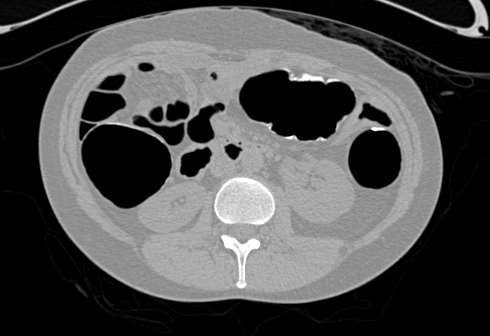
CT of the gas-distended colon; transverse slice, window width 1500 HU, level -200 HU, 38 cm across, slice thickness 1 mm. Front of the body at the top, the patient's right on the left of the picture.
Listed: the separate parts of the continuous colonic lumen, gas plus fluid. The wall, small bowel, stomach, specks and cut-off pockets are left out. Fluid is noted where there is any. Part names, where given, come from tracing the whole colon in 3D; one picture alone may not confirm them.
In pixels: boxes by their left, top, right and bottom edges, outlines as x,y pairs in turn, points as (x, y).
Patient prone (face down): fluid settles along the anterior wall.
Height: about 8 cm above the iliac crests. 3 separate pieces of colon lumen.
1. Ascending colon near the right colic (hepatic) flexure, on the patient's right: (l=82, t=125, r=170, b=207); 5.7 cm wide; gas, with bright residue at its wall.
2. Transverse colon, on the patient's left: (l=240, t=71, r=354, b=139); 4.8 cm wide; fluid fills about 5%, contrast-tagged, about 600 HU, up to 8 mm deep, fluid at (l=291, t=75, r=334, b=84).
3. Descending colon, on the patient's left: (l=349, t=130, r=400, b=188); 4.0 cm wide; gas-filled; some tagged residue lies along the wall.
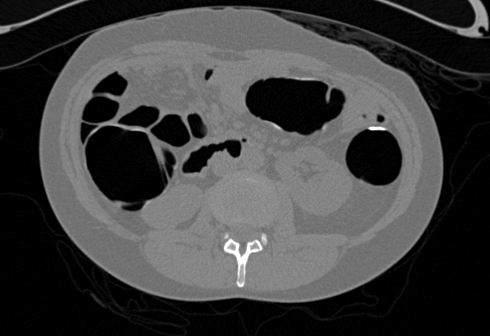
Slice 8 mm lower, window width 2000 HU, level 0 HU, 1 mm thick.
Colon lumen: 4 pieces.
1. Ascending colon near the right colic (hepatic) flexure, on the patient's right: (l=86, t=126, r=166, b=210); 5.1 cm wide; gas-filled; some tagged residue lies along the wall.
2. Ascending colon, on the patient's right: (l=165, t=151, r=174, b=176); 0.6 cm wide.
3. Transverse colon, on the patient's left: (l=246, t=77, r=344, b=134); 3.9 cm wide; gas, with bright residue at its wall.
4. Descending colon, on the patient's left: (l=346, t=130, r=401, b=184); 3.9 cm wide; gas, with bright residue at its wall.
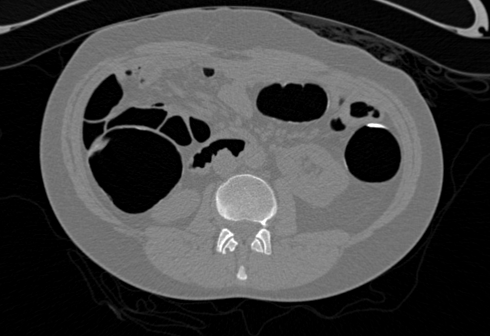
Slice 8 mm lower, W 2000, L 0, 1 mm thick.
The open lumen of the colon shows in 3 places.
1. Ascending colon, on the patient's right: (l=89, t=129, r=181, b=212); 5.9 cm wide.
2. Transverse colon, on the patient's left: (l=257, t=84, r=326, b=121); 2.7 cm wide.
3. Descending colon, on the patient's left: (l=345, t=126, r=400, b=181); 4.2 cm wide; gas, with bright residue at its wall.